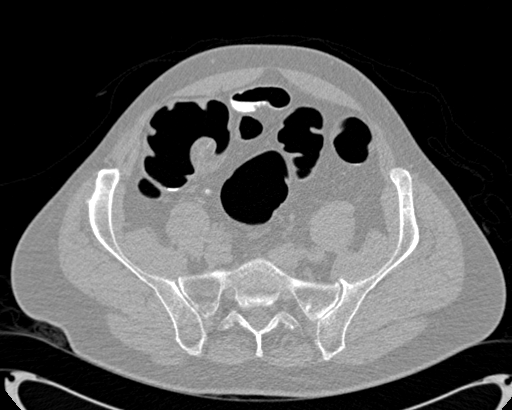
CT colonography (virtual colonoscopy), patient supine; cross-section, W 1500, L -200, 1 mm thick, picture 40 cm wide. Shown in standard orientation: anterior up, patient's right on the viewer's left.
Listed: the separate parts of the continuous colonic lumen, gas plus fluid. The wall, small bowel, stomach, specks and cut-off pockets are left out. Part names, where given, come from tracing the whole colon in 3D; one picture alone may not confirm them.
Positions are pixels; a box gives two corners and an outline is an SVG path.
Height: about 5 cm below the iliac crests. Colon lumen: 5 pieces.
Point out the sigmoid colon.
Near the midline, x1=221 y1=151 x2=287 y2=223, 4.2 cm wide, no fluid; on the patient's left, outline M298 108L314 109L321 117V126L319 128L310 126L308 130L313 134L321 135L322 145L314 164L309 172L302 177L297 172L299 168L294 159L304 155L299 151L285 150V144L278 139L279 131L285 126L284 121Z, 2.2 cm wide, gas only; on the patient's left, x1=334 y1=118 x2=370 y2=162, 2.4 cm wide, filled with gas.
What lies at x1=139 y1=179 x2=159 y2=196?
Ascending colon near the cecum, 1.0 cm wide, gas-filled, no fluid.
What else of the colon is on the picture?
Cecum near the ascending colon, on the patient's right, outline M213 100L222 103L227 110L226 146L216 152L215 139L201 135L188 151L193 172L185 174L186 180L179 186L164 185L145 168V159L156 155L148 142V136L157 132L150 123L152 118L163 107L170 111L177 103L192 102L206 111L208 102Z, 3.1 cm wide, gas, with bright residue at its wall.